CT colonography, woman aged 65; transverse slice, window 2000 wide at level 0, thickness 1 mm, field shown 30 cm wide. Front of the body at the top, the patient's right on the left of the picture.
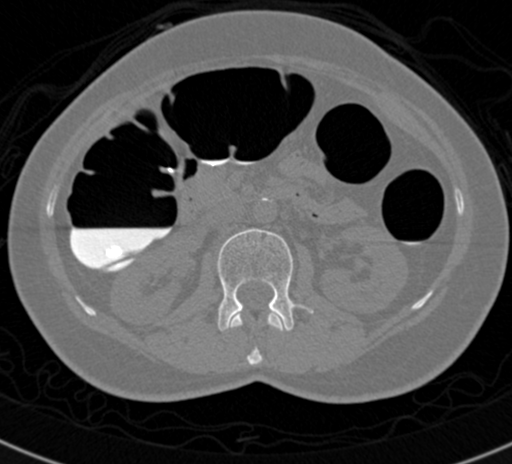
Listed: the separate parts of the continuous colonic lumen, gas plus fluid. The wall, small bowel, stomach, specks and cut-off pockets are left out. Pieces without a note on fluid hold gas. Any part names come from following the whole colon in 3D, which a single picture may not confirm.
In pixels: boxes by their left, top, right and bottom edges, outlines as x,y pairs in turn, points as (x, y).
Patient supine (face up): fluid settles along the back wall.
The slice lies about 8 cm above the iliac crests. Colon lumen: 4 pieces.
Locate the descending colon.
On the patient's left, (l=382, t=170, r=442, b=240), 3.5 cm wide.
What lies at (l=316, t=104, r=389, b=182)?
Transverse colon, 3.7 cm wide.
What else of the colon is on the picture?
Hepatic flexure, on the patient's right, (l=68, t=112, r=176, b=271), 4.9 cm wide, about 25% fluid, contrast-tagged, about 860 HU, up to 28 mm deep, fluid at (l=72, t=225, r=171, b=271).
Transverse colon, across the midline, (l=162, t=68, r=313, b=165), 5.5 cm wide, a little fluid, tagged (690 HU), fluid at (l=201, t=156, r=250, b=165).